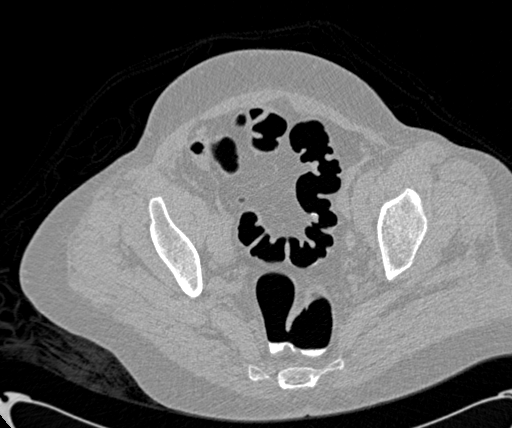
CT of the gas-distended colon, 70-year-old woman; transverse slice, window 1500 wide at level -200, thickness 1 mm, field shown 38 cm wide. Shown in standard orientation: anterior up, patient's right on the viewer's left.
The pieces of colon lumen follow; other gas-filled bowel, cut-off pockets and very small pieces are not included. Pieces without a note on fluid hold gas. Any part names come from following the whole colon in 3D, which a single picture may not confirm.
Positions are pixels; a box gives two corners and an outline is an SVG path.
Patient supine (face up): fluid settles along the posterior wall.
Level: about 11 cm below the iliac crests. Colon lumen: 6 pieces.
1. Sigmoid colon, near the midline: x1=215 y1=138 x2=236 y2=170; 1.4 cm wide.
2. Sigmoid colon, near the midline: outline M249 212L253 213L256 217V220L253 223V225L255 227L260 226L263 229V231L246 245L239 238L238 227L242 215L244 213Z; 1.3 cm wide.
3. Sigmoid colon, near the midline: outline M266 235L269 236L268 242L271 245H273L280 238L285 239L283 244L284 257L282 260L269 261L259 257L256 254L252 255L250 251Z; 1.3 cm wide.
4. Sigmoid colon, near the midline: outline M270 114H274L280 117L285 121L286 126L283 133L275 137L274 139L277 144L272 149L264 150L253 144L254 138L261 139L263 137V134L254 130L253 127L266 119Z; 1.6 cm wide.
5. Rectum near the sigmoid colon: outline M268 274L287 277L293 286L292 302L284 321L287 333L304 309L306 311L316 300H326L330 307L331 326L322 353L307 355L288 346L276 352L270 350L256 288L259 279Z; 2.9 cm wide; about 10% fluid, tagged (670 HU), fluid at x1=269 y1=341 x2=325 y2=355.
6. Sigmoid colon, on the patient's left: outline M310 121H317L323 127L326 145L332 150L323 158L329 162L337 161L340 171L335 176L340 182L335 191L316 194L318 199L329 202L328 210L336 217L335 224L319 228L331 237L332 243L325 246L324 256H318L306 266H299L291 260L289 239L295 238L300 248L306 242L314 249L315 241L305 232L312 223L319 222V214L303 208L297 197V181L308 172L317 177L321 173L317 159L301 160L307 149L302 147L295 151L290 132L297 124Z; 2.0 cm wide.